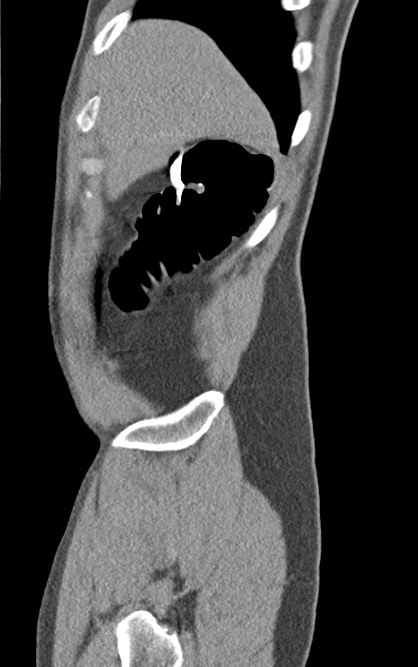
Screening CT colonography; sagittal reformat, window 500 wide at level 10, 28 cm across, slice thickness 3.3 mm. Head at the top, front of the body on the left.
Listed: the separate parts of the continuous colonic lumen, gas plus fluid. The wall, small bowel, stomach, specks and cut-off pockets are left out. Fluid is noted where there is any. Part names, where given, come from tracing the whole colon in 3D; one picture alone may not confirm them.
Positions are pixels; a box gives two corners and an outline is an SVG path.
The fluid lies against the front wall of the bowel, so the patient is prone.
The plane lies 12 cm right of the midline. Colon lumen: one piece.
1. Right colic (hepatic) flexure running into the ascending colon: outline M214 142L270 160L261 206L249 210V223L230 233L216 252L203 255L195 248L197 259L184 268L168 270L158 255L157 269L151 270L140 259L143 280L130 260L127 270L142 300L120 305L113 278L117 272L129 276L123 262L139 241L146 205L158 194L154 214L160 216L163 194L171 187L173 204L181 207L173 163L181 153Z; 5.2 cm wide; a little fluid, contrast-tagged, about 1020 HU, up to 9 mm deep, fluid at x1=170 y1=153 x2=183 y2=195.